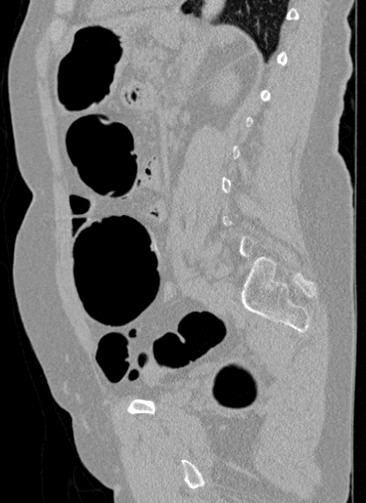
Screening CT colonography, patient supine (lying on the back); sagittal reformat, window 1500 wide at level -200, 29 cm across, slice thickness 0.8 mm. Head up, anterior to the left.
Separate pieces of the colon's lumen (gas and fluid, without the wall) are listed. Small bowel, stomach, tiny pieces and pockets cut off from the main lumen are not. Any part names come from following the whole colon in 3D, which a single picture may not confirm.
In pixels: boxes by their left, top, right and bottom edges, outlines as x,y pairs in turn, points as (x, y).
The plane lies 3 cm left of the midline. The open lumen of the colon shows in 5 places.
Colon at (l=66, t=115, r=136, b=196): 4.3 cm wide, no fluid. Colon at (l=73, t=215, r=159, b=325): 6.4 cm wide, filled with gas. Colon at (l=96, t=333, r=128, b=381): 2.3 cm wide, no fluid. Colon at outline (195,311,209,312,221,321,225,329,223,337,199,357,193,361,189,360,183,366,160,364,155,358,154,342,165,334,172,333,181,343,185,343,186,339,178,331,178,327,189,313): 2.8 cm wide, filled with gas. Colon at (l=213, t=366, r=255, b=407): 3.0 cm wide, gas only.